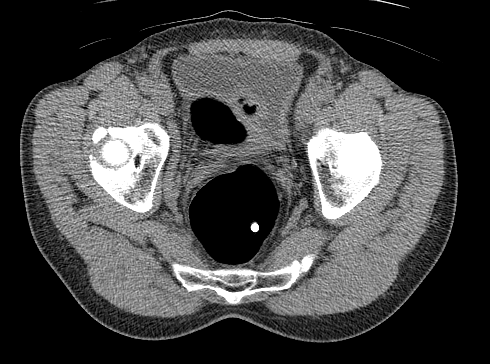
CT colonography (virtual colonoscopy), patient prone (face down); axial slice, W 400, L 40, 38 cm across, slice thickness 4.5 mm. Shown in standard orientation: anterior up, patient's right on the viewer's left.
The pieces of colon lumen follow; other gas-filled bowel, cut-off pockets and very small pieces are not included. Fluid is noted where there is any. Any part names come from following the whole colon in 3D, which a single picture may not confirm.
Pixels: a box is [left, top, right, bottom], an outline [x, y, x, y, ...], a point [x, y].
Level: about 12 cm below the iliac crests. The open lumen of the colon shows in 2 places.
| Part | Side | Place | Width |
| --- | --- | --- | --- |
| colonic loop | near the midline | [190, 168, 275, 262] | 4.3 cm |
| colonic loop | on the patient's right | [194, 102, 241, 140] | 2.7 cm |